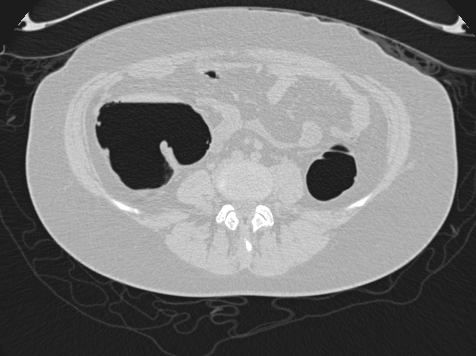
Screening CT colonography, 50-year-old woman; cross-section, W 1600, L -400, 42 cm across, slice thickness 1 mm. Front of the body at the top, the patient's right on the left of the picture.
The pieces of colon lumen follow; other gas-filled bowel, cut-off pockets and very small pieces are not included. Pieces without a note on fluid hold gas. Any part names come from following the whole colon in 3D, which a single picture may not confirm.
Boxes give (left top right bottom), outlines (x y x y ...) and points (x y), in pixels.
Patient prone (face down): fluid settles along the anterior wall.
Level: at the top of the iliac crests. The open lumen of the colon shows in 2 places.
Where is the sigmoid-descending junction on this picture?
On the patient's left, (307 152 355 200), 3.4 cm wide.
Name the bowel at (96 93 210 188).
Cecum near the ascending colon, 5.6 cm wide, 5% of it is fluid, untagged (50 HU), up to 10 mm deep, fluid at (112 93 184 103).